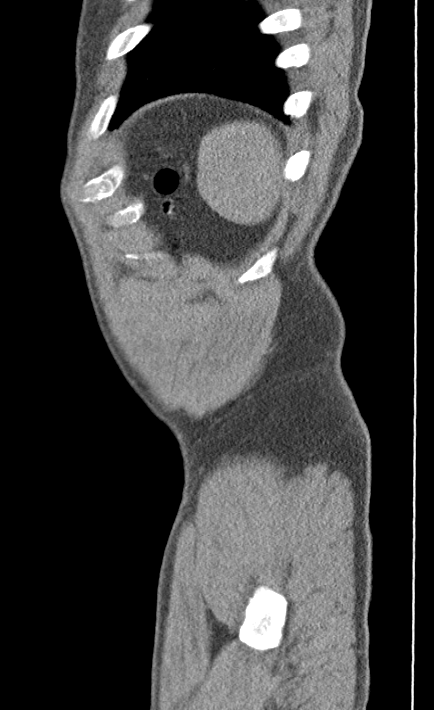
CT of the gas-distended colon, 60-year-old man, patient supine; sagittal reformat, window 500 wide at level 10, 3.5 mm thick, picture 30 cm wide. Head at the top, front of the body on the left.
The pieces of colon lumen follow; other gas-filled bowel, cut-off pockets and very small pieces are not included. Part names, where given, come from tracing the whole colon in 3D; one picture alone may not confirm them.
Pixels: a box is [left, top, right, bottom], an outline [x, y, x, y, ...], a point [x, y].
The plane lies 13 cm left of the midline. The open lumen of the colon shows in one place.
1. Colonic loop: [157, 171, 175, 191]; 1.3 cm wide; no fluid.